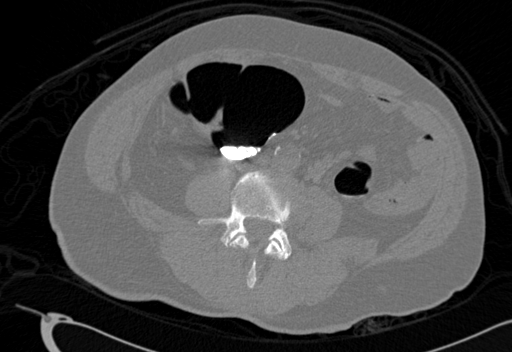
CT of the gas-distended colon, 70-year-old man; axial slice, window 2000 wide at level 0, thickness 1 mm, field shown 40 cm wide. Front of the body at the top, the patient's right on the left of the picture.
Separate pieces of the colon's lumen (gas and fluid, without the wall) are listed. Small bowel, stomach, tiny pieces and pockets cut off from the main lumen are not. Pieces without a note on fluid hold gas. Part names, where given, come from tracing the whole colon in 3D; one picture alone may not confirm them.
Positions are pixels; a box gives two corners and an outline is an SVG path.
Patient supine: fluid settles along the back wall.
Level: at the iliac crests. The open lumen of the colon shows in 2 places.
Cecum near the ascending colon, across the midline, at outline M208 63L240 65V73L249 66L286 72L297 80L303 92L299 114L281 130L272 131L257 153L239 160L228 159L212 138V133L224 129V106L218 107L205 122L190 110L180 109L170 96L172 88L181 84L188 101V73Z: 5.2 cm wide, 5% of it is fluid, tagged bright, near 2840 HU, up to 13 mm deep, fluid at x1=220 y1=144 x2=260 y2=160. Descending colon near the sigmoid colon, on the patient's left, at x1=335 y1=162 x2=370 y2=194: 2.0 cm wide.